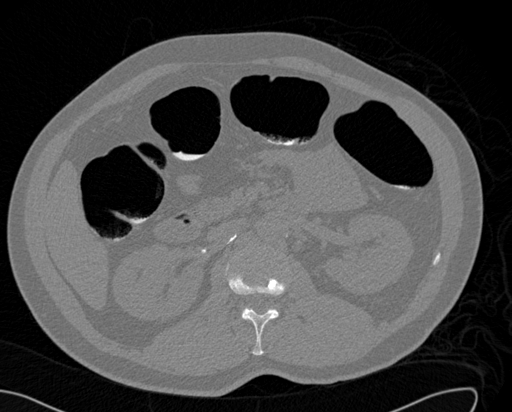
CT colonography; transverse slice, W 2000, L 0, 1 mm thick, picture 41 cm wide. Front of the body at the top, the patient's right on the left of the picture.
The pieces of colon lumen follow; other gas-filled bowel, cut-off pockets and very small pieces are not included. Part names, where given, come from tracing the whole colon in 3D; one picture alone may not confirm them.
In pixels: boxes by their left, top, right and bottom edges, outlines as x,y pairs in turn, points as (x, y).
Patient supine (lying on the back): fluid settles along the back wall.
Level: about 9 cm above the iliac crests. Colon lumen: 5 pieces.
| Part | Side | Place | Width | Content |
| --- | --- | --- | --- | --- |
| colonic loop | on the patient's right | outline (120,146,130,148,159,176,163,193,156,208,142,222,134,223,136,214,131,215,126,209,122,213,109,208,115,218,130,226,126,227,126,233,124,230,120,233,120,239,112,240,111,233,104,231,101,235,89,223,81,178,92,160) | 4.7 cm | under 5% fluid, tagged bright, near 470 HU, up to 6 mm deep, fluid at (l=132, t=216, r=146, b=223) |
| colonic loop | on the patient's right | outline (143,143,152,145,161,152,164,157,164,165,161,166,161,163,157,164,154,158,144,154,138,148,138,146) | 0.9 cm | filled with gas |
| colonic loop | on the patient's right | (l=150, t=87, r=219, b=159) | 4.7 cm | 5% of it is fluid, tagged bright, near 770 HU, up to 7 mm deep, fluid at (l=174, t=151, r=203, b=159) |
| colonic loop | near the midline | (l=230, t=75, r=328, b=145) | 5.1 cm | a trace of fluid |
| colonic loop | on the patient's left | outline (369,101,391,108,423,145,432,165,426,183,398,188,370,171,339,143,334,132,337,120) | 4.7 cm | a little fluid, contrast-tagged, about 350 HU, up to 5 mm deep, fluid at (l=395, t=184, r=411, b=189) |